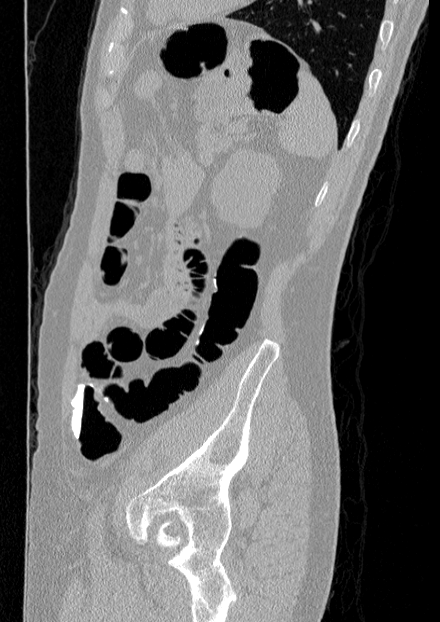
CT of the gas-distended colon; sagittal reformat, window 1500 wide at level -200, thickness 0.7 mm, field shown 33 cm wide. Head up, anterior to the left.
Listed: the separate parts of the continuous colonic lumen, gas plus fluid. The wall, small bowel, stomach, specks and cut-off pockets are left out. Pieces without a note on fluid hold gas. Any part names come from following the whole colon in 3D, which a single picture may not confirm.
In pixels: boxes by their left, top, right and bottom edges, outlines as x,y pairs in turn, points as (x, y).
The fluid lies against the anterior wall of the bowel, so the patient is prone (lying on the front).
The plane lies 8 cm left of the midline. Colon lumen: 4 pieces.
1. Sigmoid colon: outline (79,385,92,388,92,398,97,403,97,411,105,422,112,425,120,434,115,450,93,459,82,453,82,442,75,437,72,428,74,407,71,401); 2.5 cm wide; fluid fills about 25%, tagged bright, near 1610 HU, up to 12 mm deep, fluid at (l=71, t=385, r=86, b=437).
2. Junction of the sigmoid and descending colon: outline (189,363,197,365,197,384,190,390,183,388,182,394,178,392,178,397,169,402,166,409,141,422,122,415,112,399,104,394,105,389,111,385,116,385,127,393,130,383,137,379,147,388,155,373,163,369,180,368); 2.4 cm wide.
3. Left colic (splenic) flexure running into the transverse colon: (l=160, t=24, r=226, b=78); 2.8 cm wide.
4. Descending colon: outline (239,239,249,240,258,248,258,258,254,263,239,265,252,269,256,275,254,300,243,326,234,328,234,339,224,344,215,342,221,354,209,361,196,348,216,292,213,280,217,278,224,255); 3.1 cm wide; a little fluid, contrast-tagged, about 390 HU, up to 4 mm deep, fluid at (l=213, t=279, r=217, b=291).